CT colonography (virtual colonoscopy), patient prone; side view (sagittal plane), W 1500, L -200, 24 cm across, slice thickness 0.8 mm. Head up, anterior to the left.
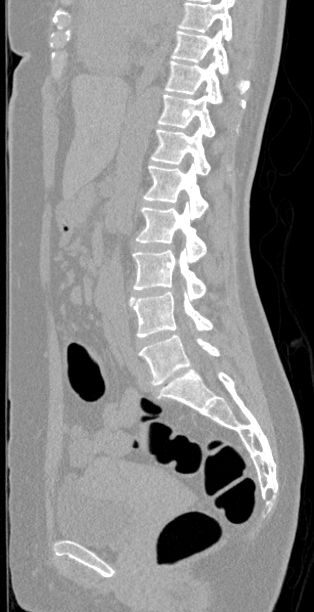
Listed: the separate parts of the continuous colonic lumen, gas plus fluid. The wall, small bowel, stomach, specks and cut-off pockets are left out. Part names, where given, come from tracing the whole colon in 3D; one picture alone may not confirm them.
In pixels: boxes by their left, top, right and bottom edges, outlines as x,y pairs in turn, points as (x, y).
The plane lies in the midline. The open lumen of the colon shows in 5 places.
1. Transverse colon: outline (73,343,81,346,90,359,98,366,104,388,102,394,96,399,84,399,73,388,70,381,64,377,64,368,69,365,68,347); 2.5 cm wide; a trace of fluid.
2. Sigmoid colon: outline (153,423,162,424,170,429,169,440,173,440,177,436,184,436,190,443,195,443,199,447,200,461,195,471,186,473,177,471,177,462,174,459,166,463,158,461,157,456,150,450,150,427); 2.0 cm wide; filled with gas.
3. Rectum: (l=157, t=512, r=220, b=563); 3.1 cm wide; filled with gas.
4. Sigmoid colon near the rectum: (l=205, t=446, r=244, b=494); 2.4 cm wide; no fluid.
5. Upper rectum or lowest sigmoid colon: outline (247,478,250,479,254,485,252,509,245,520,237,523,233,522,226,516,225,509,221,506,217,507,215,502,219,496); 2.4 cm wide; gas-filled, no fluid.